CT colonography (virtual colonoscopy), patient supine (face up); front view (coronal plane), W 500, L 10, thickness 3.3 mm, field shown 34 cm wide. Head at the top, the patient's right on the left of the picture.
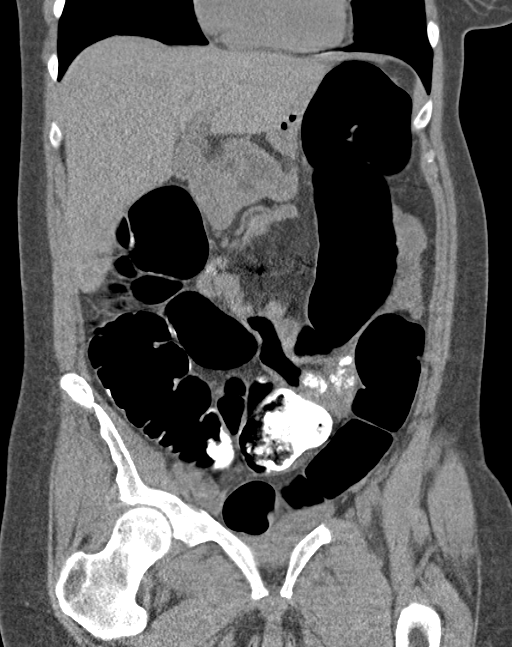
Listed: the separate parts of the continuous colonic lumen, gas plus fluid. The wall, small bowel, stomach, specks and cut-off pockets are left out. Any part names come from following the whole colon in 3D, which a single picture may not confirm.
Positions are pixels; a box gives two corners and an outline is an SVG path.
Colon lumen: 11 pieces.
Colon, on the patient's right, at outline M139 313L165 325L168 337L152 339L153 349L172 343L186 357L187 369L171 377L170 391L189 377L206 387L209 402L197 422L213 415L218 433L228 435L232 451L224 463L183 457L184 449L176 451L174 442L163 444L166 428L150 435L146 428L154 419L140 426L132 422L105 386L99 375L104 364L94 366L90 356L92 340L103 338L99 329L120 316Z: 4.2 cm wide, 5% of it is fluid, contrast-tagged, about 1020 HU, fluid at x1=205 y1=434 x2=232 y2=464. Colon, on the patient's right, at x1=120 y1=220 x2=127 y2=245: 0.5 cm wide, gas only. Colon, on the patient's right, at x1=129 y1=187 x2=207 y2=276: 4.5 cm wide, no fluid. Colon, on the patient's right, at x1=134 y1=278 x2=178 y2=302: 1.6 cm wide, gas-filled, no fluid. Colon, near the midline, at outline M185 294L203 298L242 327L254 343L251 355L244 361L220 368L196 361L179 338L168 312L169 304Z: 3.5 cm wide, gas only. Colon, near the midline, at x1=224 y1=482 x2=273 y2=532: 2.7 cm wide, no fluid. Colon, near the midline, at x1=240 y1=387 x2=331 y2=469: 4.3 cm wide, filled with fluid, tagged (850 HU). Colon, on the patient's left, at outline M299 477L304 479L317 492L321 500L312 501L310 503L301 501L296 505L288 499L286 495V490H290Z: 1.4 cm wide, gas-filled, no fluid. Colon, on the patient's left, at outline M348 62L377 68L406 93L410 102L409 146L399 168L387 172L365 154L355 138L360 122H353L347 128V136L341 139L385 188L395 248L393 269L382 300L348 338L330 344L325 351L302 350L298 346L304 332L311 329L320 334L310 319L309 308L321 249L314 182L319 168L306 154L303 122L326 75Z: 5.0 cm wide, no fluid. Colon, on the patient's left, at outline M352 421L383 431L389 435L390 441L362 476L338 493L327 496L315 487L306 471L338 431Z: 3.2 cm wide, gas only. Colon, on the patient's left, at x1=354 y1=315 x2=422 y2=430: 3.8 cm wide, no fluid.